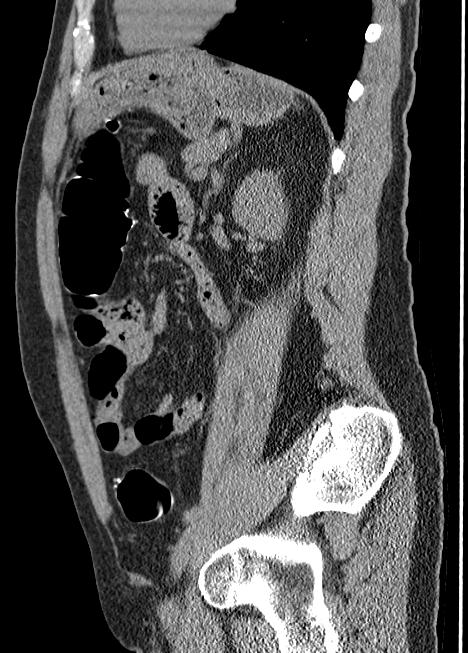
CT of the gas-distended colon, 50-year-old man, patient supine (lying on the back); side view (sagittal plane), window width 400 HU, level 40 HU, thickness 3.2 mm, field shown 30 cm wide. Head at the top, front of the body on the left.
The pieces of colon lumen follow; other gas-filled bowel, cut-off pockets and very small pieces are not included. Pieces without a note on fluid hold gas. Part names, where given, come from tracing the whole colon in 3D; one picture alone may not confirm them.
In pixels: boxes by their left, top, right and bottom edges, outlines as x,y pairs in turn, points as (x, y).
The plane lies 5 cm left of the midline. The open lumen of the colon shows in 2 places.
1. Transverse colon: (l=60, t=136, r=130, b=292); 3.7 cm wide; gas, with bright residue at its wall.
2. Sigmoid colon: (l=119, t=471, r=160, b=518); 2.1 cm wide.